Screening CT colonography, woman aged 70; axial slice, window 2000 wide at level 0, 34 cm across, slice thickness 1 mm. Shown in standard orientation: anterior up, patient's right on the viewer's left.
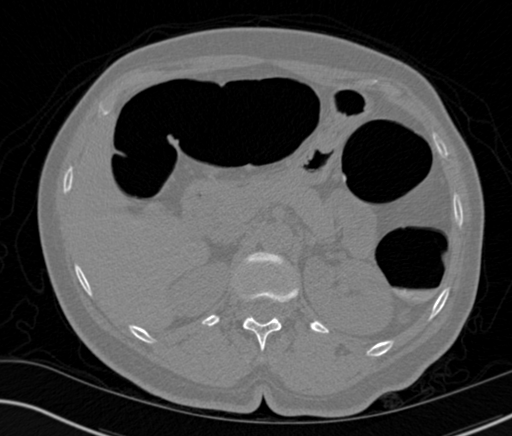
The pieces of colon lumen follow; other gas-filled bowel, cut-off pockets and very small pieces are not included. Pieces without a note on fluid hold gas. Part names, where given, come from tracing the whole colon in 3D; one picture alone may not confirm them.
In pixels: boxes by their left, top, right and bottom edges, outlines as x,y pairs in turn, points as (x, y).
Position: supine, as the fluid layers on the back side.
The slice lies about 14 cm above the top of the iliac crests. 3 separate pieces of colon lumen.
Transverse colon running into the right colic (hepatic) flexure, on the patient's right, at (l=112, t=78, r=319, b=197): 5.5 cm wide. Transverse colon, on the patient's left, at (l=342, t=120, r=431, b=202): 5.2 cm wide. Descending colon near the splenic flexure, on the patient's left, at (l=376, t=227, r=446, b=301): 4.0 cm wide, 10% of it is fluid, near 140 HU, up to 11 mm deep, fluid at (l=393, t=286, r=432, b=301).
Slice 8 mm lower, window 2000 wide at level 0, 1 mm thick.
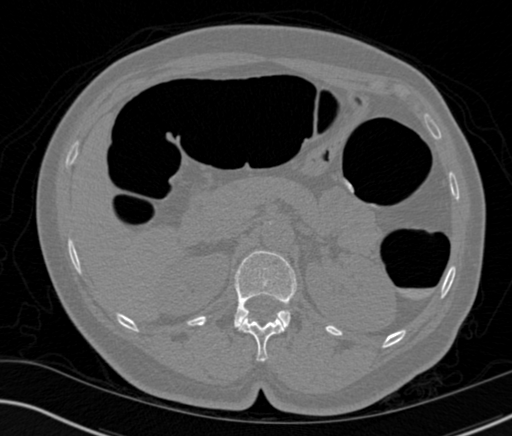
5 separate pieces of colon lumen.
Transverse colon running into the right colic (hepatic) flexure, on the patient's right, at (l=108, t=75, r=315, b=198): 5.8 cm wide. Ascending colon near the right colic (hepatic) flexure, on the patient's right, at (l=114, t=195, r=152, b=223): 1.6 cm wide. Transverse colon, on the patient's left, at (l=318, t=91, r=336, b=132): 1.2 cm wide. Transverse colon, on the patient's left, at (l=343, t=118, r=431, b=204): 5.3 cm wide, gas-filled; some tagged residue lies along the wall. Descending colon, on the patient's left, at (l=381, t=229, r=449, b=296): 3.9 cm wide, fluid fills about 10%, about 140 HU, up to 7 mm deep, fluid at (l=399, t=286, r=435, b=296).
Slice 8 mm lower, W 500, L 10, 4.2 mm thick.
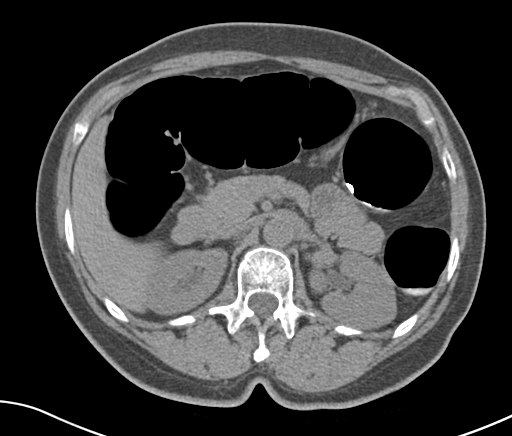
Colon lumen: 3 pieces.
Stretch from the transverse colon to the ascending colon, across the midline, at outline (282,73,302,76,310,94,316,80,345,90,352,101,345,125,312,146,297,135,297,151,286,162,253,166,245,156,235,167,200,159,184,144,181,129,176,136,166,127,161,134,183,155,182,164,167,171,179,176,180,190,140,232,116,224,114,218,120,218,108,205,111,186,145,192,112,173,107,163,111,124,124,100,159,80,192,77,240,85): 5.4 cm wide. Transverse colon, on the patient's left, at (l=344, t=119, r=426, b=207): 5.2 cm wide, gas, with bright residue at its wall. Descending colon, on the patient's left, at (l=386, t=229, r=448, b=294): 3.8 cm wide, 5% of it is fluid, near 150 HU, up to 6 mm deep, fluid at (l=403, t=286, r=429, b=294).